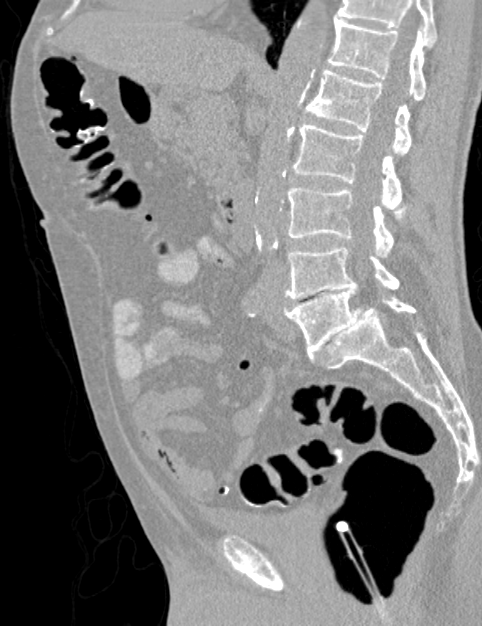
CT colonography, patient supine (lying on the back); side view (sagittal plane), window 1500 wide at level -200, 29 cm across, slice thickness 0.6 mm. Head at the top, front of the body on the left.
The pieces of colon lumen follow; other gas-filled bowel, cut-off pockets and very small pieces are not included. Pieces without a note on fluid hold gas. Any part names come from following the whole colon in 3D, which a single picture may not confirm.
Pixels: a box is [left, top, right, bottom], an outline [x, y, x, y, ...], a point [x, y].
The plane lies in the midline. The open lumen of the colon shows in 12 places.
1. Transverse colon: outline [49, 58, 65, 59, 74, 64, 83, 79, 78, 100, 82, 104, 88, 104, 90, 111, 100, 109, 106, 117, 102, 126, 78, 128, 75, 136, 82, 141, 69, 148, 61, 146, 57, 137, 65, 139, 71, 136, 70, 132, 63, 128, 52, 128, 50, 125, 63, 112, 60, 108, 47, 105, 46, 97, 50, 94, 41, 77, 41, 66]; 2.2 cm wide; gas, with bright residue at its wall.
2. Transverse colon: [73, 135, 108, 159]; 0.7 cm wide.
3. Transverse colon: [89, 152, 112, 169]; 0.6 cm wide.
4. Transverse colon: [100, 170, 121, 192]; 0.6 cm wide.
5. Transverse colon: [111, 182, 139, 205]; 1.3 cm wide.
6. Sigmoid colon: outline [254, 464, 261, 467, 261, 471, 264, 472, 267, 477, 269, 485, 273, 487, 275, 495, 281, 497, 285, 503, 281, 499, 277, 498, 269, 499, 265, 503, 254, 503, 244, 495, 240, 485, 241, 477, 245, 469, 253, 466]; 1.7 cm wide; gas, with bright residue at its wall.
7. Sigmoid colon: outline [283, 454, 296, 467, 301, 475, 305, 477, 306, 488, 301, 495, 293, 495, 292, 493, 284, 490, 282, 486, 281, 474, 270, 461, 270, 459, 274, 456, 282, 456]; 1.3 cm wide.
8. Sigmoid colon: outline [330, 385, 333, 387, 329, 396, 329, 400, 326, 399, 324, 395, 317, 397, 315, 400, 314, 404, 318, 413, 316, 422, 303, 423, 302, 420, 305, 420, 306, 416, 300, 410, 296, 410, 293, 407, 293, 398, 295, 393, 302, 388, 311, 387, 318, 387, 324, 391, 325, 388, 329, 387]; 1.3 cm wide.
9. Sigmoid colon: outline [312, 441, 321, 441, 325, 444, 327, 452, 334, 458, 331, 465, 321, 465, 315, 468, 314, 466, 310, 465, 305, 458, 301, 457, 298, 451, 302, 446, 308, 446]; 1.4 cm wide.
10. Rectum: outline [370, 451, 418, 467, 429, 482, 433, 499, 388, 595, 379, 589, 349, 522, 339, 519, 333, 524, 345, 556, 365, 586, 363, 602, 337, 579, 325, 530, 347, 498, 348, 491, 343, 486, 347, 472, 360, 456]; 4.9 cm wide; gas-filled; some tagged residue lies along the wall.
11. Sigmoid colon: [331, 388, 374, 442]; 1.8 cm wide.
12. Upper rectum or lowest sigmoid colon: [381, 403, 434, 453]; 2.5 cm wide.